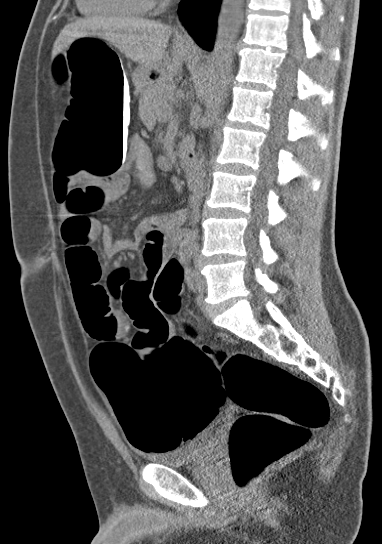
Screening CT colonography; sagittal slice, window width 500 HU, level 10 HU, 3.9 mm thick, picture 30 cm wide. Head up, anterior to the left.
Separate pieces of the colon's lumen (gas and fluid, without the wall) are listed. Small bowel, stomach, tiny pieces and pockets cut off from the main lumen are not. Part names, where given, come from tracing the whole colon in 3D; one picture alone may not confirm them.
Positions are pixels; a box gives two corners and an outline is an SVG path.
Position: supine (face up), as the fluid layers on the posterior side.
The plane lies in the midline. 7 separate pieces of colon lumen.
1. Colonic loop: x1=53 y1=39 x2=129 y2=174; 4.8 cm wide; fluid fills about 5%, contrast-tagged, about 990 HU, up to 6 mm deep, fluid at x1=122 y1=77 x2=129 y2=156.
2. Colonic loop: x1=55 y1=59 x2=64 y2=76; 0.7 cm wide; no fluid.
3. Colonic loop: x1=90 y1=337 x2=224 y2=451; 6.5 cm wide; filled with gas.
4. Colonic loop: x1=154 y1=259 x2=181 y2=298; 1.7 cm wide; gas only.
5. Colonic loop: x1=159 y1=298 x2=178 y2=311; 0.8 cm wide; gas-filled, no fluid.
6. Colonic loop: outline M235 357L268 365L313 386L326 402L325 421L321 425H309L279 411L254 410L236 402L228 393L223 372L225 365Z; 3.7 cm wide; gas-filled, no fluid.
7. Rectum: outline M249 416L269 417L304 430L307 436L301 444L266 463L239 484L231 460V434L237 421Z; 3.9 cm wide; gas only.